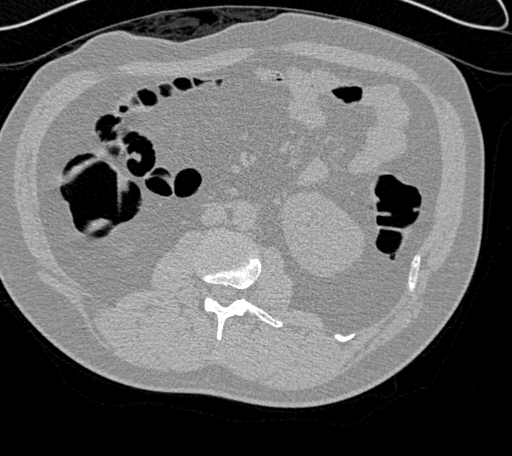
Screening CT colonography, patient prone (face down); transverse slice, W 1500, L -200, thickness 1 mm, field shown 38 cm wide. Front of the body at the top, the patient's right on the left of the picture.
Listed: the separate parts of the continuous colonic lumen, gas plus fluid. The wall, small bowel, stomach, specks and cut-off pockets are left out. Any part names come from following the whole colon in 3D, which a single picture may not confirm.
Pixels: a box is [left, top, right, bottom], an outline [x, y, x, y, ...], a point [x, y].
The slice lies about 7 cm above the top of the iliac crests. 6 separate pieces of colon lumen.
1. Ascending colon near the cecum, on the patient's right: outline [100, 162, 115, 173, 117, 211, 121, 211, 122, 194, 129, 191, 131, 182, 139, 190, 137, 209, 130, 218, 115, 224, 105, 217, 88, 219, 82, 230, 79, 230, 61, 187, 71, 184, 83, 171]; 3.5 cm wide; no fluid.
2. Cecum-ascending junction, on the patient's right: [65, 154, 92, 169]; 0.5 cm wide; no fluid.
3. Transverse colon, on the patient's right: [138, 90, 155, 104]; 1.0 cm wide; gas-filled, no fluid.
4. Transverse colon, on the patient's right: [174, 78, 190, 89]; 0.8 cm wide; no fluid.
5. Descending colon, on the patient's left: [375, 175, 420, 227]; 2.3 cm wide; filled with gas.
6. Descending colon, on the patient's left: [376, 230, 400, 253]; 1.6 cm wide; no fluid.